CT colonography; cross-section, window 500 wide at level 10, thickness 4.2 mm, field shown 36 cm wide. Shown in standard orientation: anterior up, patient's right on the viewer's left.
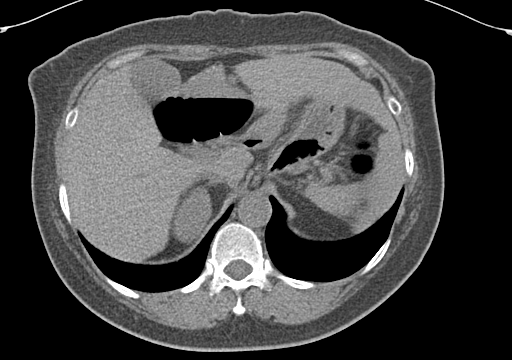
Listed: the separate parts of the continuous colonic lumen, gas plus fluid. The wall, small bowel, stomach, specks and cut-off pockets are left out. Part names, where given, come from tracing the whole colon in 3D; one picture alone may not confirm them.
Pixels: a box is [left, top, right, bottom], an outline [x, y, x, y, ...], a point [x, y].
The fluid lies against the anterior wall of the bowel, so the patient is prone (lying on the front).
Level: about 16 cm above the top of the iliac crests. The open lumen of the colon shows in one place.
| Part | Side | Place | Width | Content |
| --- | --- | --- | --- | --- |
| transverse colon | on the patient's right | [156, 92, 250, 140] | 3.2 cm | about 10% fluid, not tagged, about 20 HU, fluid at [157, 92, 203, 106] and [221, 94, 249, 100] |